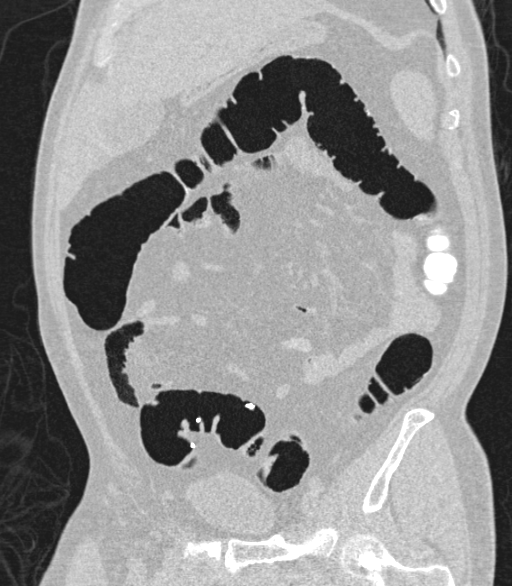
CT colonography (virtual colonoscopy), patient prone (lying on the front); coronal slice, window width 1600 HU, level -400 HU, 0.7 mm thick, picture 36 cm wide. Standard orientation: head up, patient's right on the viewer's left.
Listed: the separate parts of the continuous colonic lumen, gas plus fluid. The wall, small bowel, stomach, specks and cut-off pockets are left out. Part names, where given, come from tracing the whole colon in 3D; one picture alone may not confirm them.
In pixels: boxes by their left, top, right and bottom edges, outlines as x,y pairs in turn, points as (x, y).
10 separate pieces of colon lumen.
1. Colon, on the patient's right: outline (163,172,181,185,183,198,140,244,120,317,108,328,93,328,84,321,64,288,66,258,76,258,69,252,72,229,89,217,97,205); 4.6 cm wide; gas-filled, no fluid.
2. Colon, on the patient's right: outline (167,391,238,397,249,402,244,408,253,411,256,406,261,411,263,427,234,448,223,444,216,431,219,412,211,419,208,431,199,414,195,418,198,430,191,429,190,422,183,418,176,436,188,442,191,449,176,464,158,462,144,445,141,411,144,405,159,404,157,396); 2.6 cm wide; gas, with bright residue at its wall.
3. Colon, on the patient's right: (l=176, t=161, r=202, b=188); 1.4 cm wide; gas-filled, no fluid.
4. Colon, on the patient's right: outline (213,123,217,123,219,125,235,149,235,153,232,154,231,158,229,160,224,160,220,164,218,162,215,163,214,159,206,151,202,143,202,135,204,130,209,128); 1.8 cm wide; gas only.
5. Colon, across the midline: outline (282,56,316,59,340,75,338,83,349,86,382,138,379,151,386,150,396,168,404,168,433,196,428,210,396,217,380,203,384,190,366,192,361,179,336,169,336,156,309,133,314,112,307,110,302,89,299,117,281,119,282,130,272,126,275,137,267,147,247,152,237,144,220,111,228,101,237,103,233,93,244,76,257,73,261,81,262,68); 3.9 cm wide; gas-filled, no fluid.
6. Colon, near the midline: (l=267, t=441, r=308, b=491); 2.1 cm wide; no fluid.
7. Colon, on the patient's left: (l=360, t=395, r=373, b=412); 0.9 cm wide; no fluid.
8. Colon, on the patient's left: (l=369, t=378, r=387, b=402); 0.8 cm wide; filled with gas.
9. Colon, on the patient's left: (l=376, t=333, r=431, b=393); 3.1 cm wide; gas only.
10. Colon, on the patient's left: (l=423, t=235, r=457, b=294); 2.1 cm wide; filled with fluid, contrast-tagged, about 1060 HU.